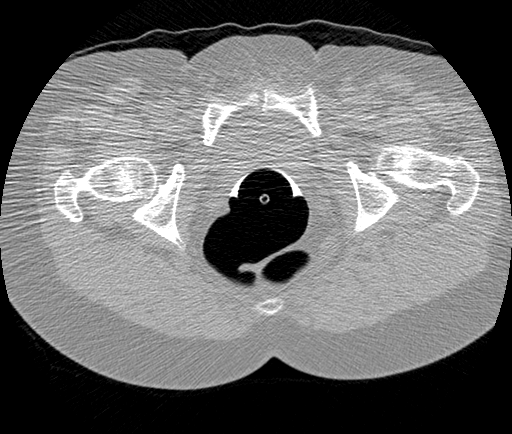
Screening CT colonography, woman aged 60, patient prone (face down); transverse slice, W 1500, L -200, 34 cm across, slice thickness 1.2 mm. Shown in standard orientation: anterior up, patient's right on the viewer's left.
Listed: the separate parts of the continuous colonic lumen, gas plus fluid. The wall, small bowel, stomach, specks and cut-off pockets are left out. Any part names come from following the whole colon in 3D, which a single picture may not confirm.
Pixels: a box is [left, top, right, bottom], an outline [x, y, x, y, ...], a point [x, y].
Height: about 14 cm below the iliac crests. 2 separate pieces of colon lumen.
1. Rectum, across the midline: outline [263, 169, 286, 180, 288, 176, 298, 186, 308, 209, 306, 225, 294, 241, 255, 262, 242, 262, 237, 273, 254, 276, 251, 282, 243, 282, 242, 277, 237, 279, 219, 271, 206, 258, 204, 243, 213, 223, 230, 213, 230, 198, 238, 200, 238, 191, 246, 188, 240, 187, 242, 182]; 4.7 cm wide; under 5% fluid, tagged (1140 HU), fluid at [287, 177, 302, 197].
2. Upper rectum or lowest sigmoid colon, near the midline: outline [294, 251, 301, 251, 306, 255, 304, 259, 306, 261, 303, 262, 304, 264, 296, 267, 296, 269, 289, 277, 283, 278, 282, 280, 277, 281, 272, 280, 269, 277, 267, 278, 267, 276, 263, 273, 265, 271, 265, 267, 276, 257]; 1.6 cm wide; filled with gas.